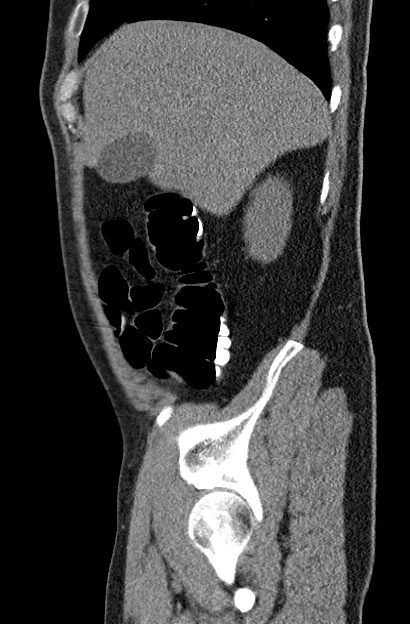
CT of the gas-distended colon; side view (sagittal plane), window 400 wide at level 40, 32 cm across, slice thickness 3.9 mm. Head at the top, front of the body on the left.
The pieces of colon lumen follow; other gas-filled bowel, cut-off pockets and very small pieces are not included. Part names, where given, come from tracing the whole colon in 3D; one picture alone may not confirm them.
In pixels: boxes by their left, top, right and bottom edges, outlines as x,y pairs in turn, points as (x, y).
Patient supine (lying on the back): fluid settles along the posterior wall.
The plane lies 10 cm right of the midline. Colon lumen: 4 pieces.
Ascending colon at (l=147, t=196, r=201, b=268): 2.8 cm wide, gas, with bright residue at its wall. Upper cecum or lowest ascending colon at (l=149, t=363, r=163, b=375): 0.5 cm wide, gas-filled, no fluid. Ascending colon at outline (184,288,216,292,221,310,215,314,223,318,228,330,225,336,230,343,225,349,229,359,203,386,191,384,177,370,161,365,153,357,158,345,180,347,178,342,166,337,179,324,174,319,178,311,213,313,178,302,177,297): 3.7 cm wide, 15% of it is fluid, contrast-tagged, about 560 HU, up to 14 mm deep, fluid at (l=213, t=318, r=230, b=374). Ascending colon at (l=183, t=272, r=209, b=282): 0.7 cm wide, no fluid.